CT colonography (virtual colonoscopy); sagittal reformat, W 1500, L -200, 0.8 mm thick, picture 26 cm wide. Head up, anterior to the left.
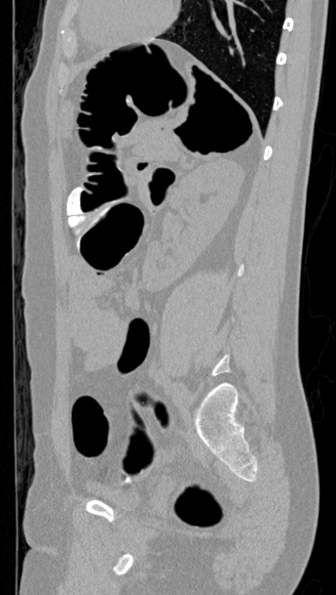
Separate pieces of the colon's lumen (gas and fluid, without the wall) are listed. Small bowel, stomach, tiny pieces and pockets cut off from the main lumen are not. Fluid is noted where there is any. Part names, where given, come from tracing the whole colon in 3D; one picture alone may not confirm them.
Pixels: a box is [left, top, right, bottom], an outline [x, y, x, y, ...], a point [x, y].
The fluid lies against the front wall of the bowel, so the patient is prone (face down).
The plane lies 4 cm left of the midline. The open lumen of the colon shows in 7 places.
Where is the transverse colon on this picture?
Outline [93, 153, 114, 156, 112, 160, 122, 177, 126, 192, 123, 196, 103, 202, 90, 210, 68, 212, 67, 202, 72, 190, 82, 187, 83, 192, 92, 195, 92, 190, 84, 183, 97, 185, 98, 182, 89, 180, 89, 177, 103, 174, 102, 171, 88, 169, 89, 165, 98, 163, 90, 160], 2.0 cm wide, 15% of it is fluid, tagged (660 HU), up to 13 mm deep, fluid at [67, 187, 83, 212]; outline [123, 203, 140, 211, 143, 219, 140, 234, 132, 248, 116, 264, 106, 269, 96, 268, 77, 247, 77, 236, 73, 228, 91, 222, 89, 227, 92, 228, 113, 207], 3.4 cm wide, fluid fills about 5%, about 160 HU, fluid at [73, 223, 91, 245]; splenic flexure running into the transverse colon, outline [150, 45, 164, 53, 182, 79, 186, 88, 184, 99, 173, 107, 171, 98, 163, 113, 148, 115, 127, 93, 126, 106, 136, 115, 130, 129, 123, 134, 115, 131, 110, 136, 110, 147, 87, 145, 79, 130, 91, 128, 80, 126, 77, 119, 80, 114, 92, 114, 81, 109, 81, 102, 85, 101, 82, 96, 88, 96, 84, 90, 89, 72, 113, 51, 143, 46, 151, 54], 3.8 cm wide.
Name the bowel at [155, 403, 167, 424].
Sigmoid colon, 0.8 cm wide.
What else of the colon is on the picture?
Sigmoid colon, [72, 396, 107, 456], 2.8 cm wide.
Sigmoid colon, outline [136, 429, 142, 431, 146, 436, 151, 445, 152, 456, 150, 462, 144, 467, 136, 472, 130, 473, 124, 468, 123, 462, 129, 450, 131, 436, 136, 433], 1.9 cm wide.
Rectum, [175, 486, 221, 525], 2.7 cm wide.